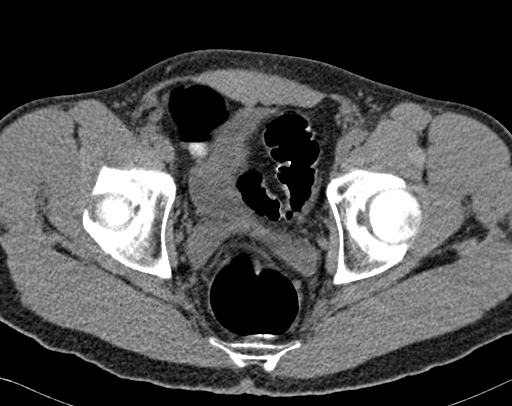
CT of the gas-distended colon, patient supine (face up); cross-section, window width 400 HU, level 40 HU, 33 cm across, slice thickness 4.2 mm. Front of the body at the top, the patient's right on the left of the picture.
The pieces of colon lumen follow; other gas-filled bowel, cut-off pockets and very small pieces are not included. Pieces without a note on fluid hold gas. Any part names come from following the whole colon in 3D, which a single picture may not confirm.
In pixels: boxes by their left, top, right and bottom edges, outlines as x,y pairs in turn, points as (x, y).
Level: about 13 cm below the top of the iliac crests. 4 separate pieces of colon lumen.
1. Cecum, on the patient's right: (l=173, t=87, r=222, b=129); 2.6 cm wide.
2. Rectum, near the midline: (l=211, t=267, r=296, b=339); 3.8 cm wide; fluid fills about 5%, about 120 HU, up to 5 mm deep, fluid at (l=249, t=332, r=277, b=339).
3. Sigmoid colon, near the midline: outline (250,175,258,177,258,188,260,190,263,190,263,194,271,202,277,204,277,217,271,216,266,211,257,209,256,204,252,205,247,201,244,195,243,182); 1.1 cm wide.
4. Sigmoid colon, on the patient's left: outline (282,116,302,119,305,123,302,131,310,134,307,139,315,144,316,150,313,160,307,167,312,170,308,193,297,208,292,206,289,185,279,177,283,174,283,168,289,169,292,166,292,161,287,157,283,160,276,158,272,151,279,150,281,145,278,142,268,143,266,137,271,126); 1.9 cm wide.